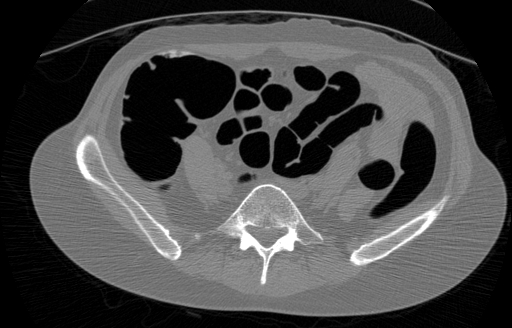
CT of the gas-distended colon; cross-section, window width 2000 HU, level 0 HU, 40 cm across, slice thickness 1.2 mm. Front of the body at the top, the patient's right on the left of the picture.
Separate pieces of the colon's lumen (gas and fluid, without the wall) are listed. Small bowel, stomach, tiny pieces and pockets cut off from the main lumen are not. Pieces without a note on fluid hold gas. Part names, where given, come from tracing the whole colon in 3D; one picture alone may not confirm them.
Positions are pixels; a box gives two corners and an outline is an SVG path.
The fluid lies against the anterior wall of the bowel, so the patient is prone (lying on the front).
The slice lies about 1 cm below the top of the iliac crests. The open lumen of the colon shows in 2 places.
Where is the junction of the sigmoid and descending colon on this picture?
On the patient's left, outline M416 122L423 125L432 136L435 154L430 178L415 197L404 205L384 214L371 215L374 208L384 201L405 173L401 167L404 142L410 126Z, 2.6 cm wide.
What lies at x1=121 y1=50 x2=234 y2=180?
Cecum near the ascending colon, 4.0 cm wide, under 5% fluid, tagged bright, near 300 HU, up to 7 mm deep, fluid at x1=165 y1=50 x2=192 y2=58.